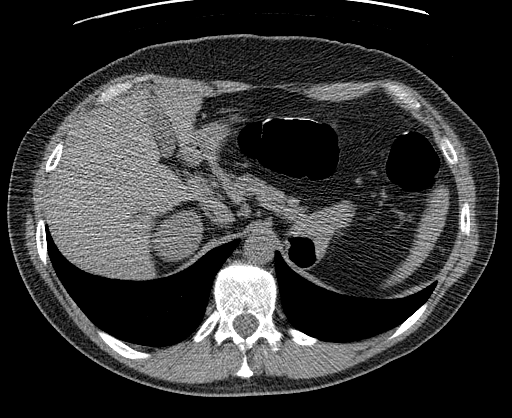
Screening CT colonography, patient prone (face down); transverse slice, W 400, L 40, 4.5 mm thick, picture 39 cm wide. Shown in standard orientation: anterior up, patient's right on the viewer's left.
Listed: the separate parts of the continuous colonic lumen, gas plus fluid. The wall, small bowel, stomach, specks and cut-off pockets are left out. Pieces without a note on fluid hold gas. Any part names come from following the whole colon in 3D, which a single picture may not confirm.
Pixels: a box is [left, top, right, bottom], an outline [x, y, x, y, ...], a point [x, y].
Height: about 18 cm above the iliac crests. Colon lumen: 3 pieces.
Loop of colon, near the midline, at [241, 125, 260, 156]: 1.3 cm wide. Loop of colon, on the patient's left, at [259, 120, 337, 178]: 3.9 cm wide, gas, with bright residue at its wall. Loop of colon, on the patient's left, at [387, 133, 438, 182]: 3.2 cm wide.